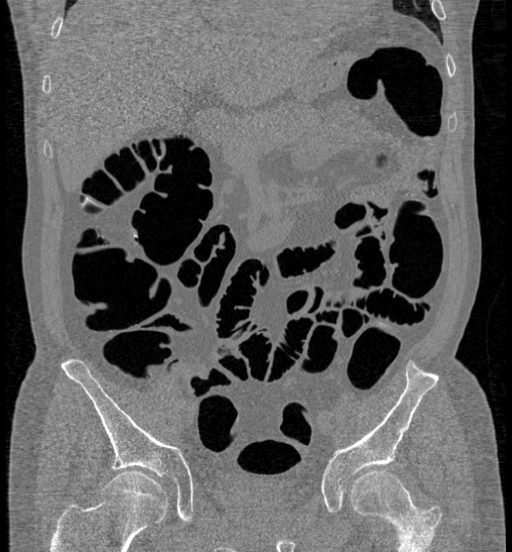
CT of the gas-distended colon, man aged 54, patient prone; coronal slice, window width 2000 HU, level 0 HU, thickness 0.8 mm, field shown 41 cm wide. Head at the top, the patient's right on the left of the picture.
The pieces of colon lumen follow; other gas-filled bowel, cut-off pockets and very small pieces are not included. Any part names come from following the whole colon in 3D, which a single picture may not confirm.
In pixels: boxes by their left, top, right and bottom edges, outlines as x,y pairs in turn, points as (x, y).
Colon lumen: 13 pieces.
1. Cecum-ascending junction, on the patient's right: (l=73, t=249, r=170, b=330); 4.1 cm wide; no fluid.
2. Ascending colon, on the patient's right: outline (90,229,94,231,95,238,97,240,100,238,102,240,102,243,97,243,90,246,78,246,78,244,82,241,84,232); 1.1 cm wide; gas-filled, no fluid.
3. Ascending colon near the right colic (hepatic) flexure, on the patient's right: outline (99,170,101,170,112,181,120,192,119,195,108,204,82,190,85,180,87,178,91,178,94,173); 2.0 cm wide; no fluid.
4. Cecum, on the patient's right: (l=104, t=331, r=170, b=377); 3.1 cm wide; gas-filled, no fluid.
5. Ascending colon near the right colic (hepatic) flexure, on the patient's right: outline (125,148,129,150,144,174,141,179,135,180,134,186,130,189,125,189,118,179,105,166,105,161,109,157,115,154,119,157,120,151); 2.1 cm wide; filled with gas.
6. Transverse colon running into the right colic (hepatic) flexure, on the patient's right: outline (176,138,192,143,188,151,199,148,206,155,210,183,196,185,211,193,212,204,205,218,197,219,201,227,179,258,160,264,148,257,136,240,139,235,132,222,135,211,146,213,140,207,145,195,153,192,164,199,168,196,167,192,155,189,155,181,159,174,173,172,171,164,161,169,160,163,167,151,165,141); 4.3 cm wide; no fluid.
7. Right colic (hepatic) flexure running into the ascending colon, on the patient's right: outline (144,141,146,141,149,145,151,153,150,154,156,163,155,167,151,168,150,170,146,164,146,161,143,158,142,162,140,162,137,158,137,154,140,153,139,144); 0.9 cm wide; 10% of it is fluid, fluid at (l=137, t=154, r=142, b=162).
8. Upper rectum or lowest sigmoid colon: (l=198, t=395, r=236, b=451); 2.9 cm wide; filled with gas.
9. Sigmoid colon, near the midline: (l=238, t=440, r=300, b=474); 2.7 cm wide; gas-filled, no fluid.
10. Sigmoid colon, on the patient's left: outline (292,403,297,403,302,406,300,413,310,428,309,440,307,444,301,442,295,437,285,434,280,427,283,423,284,409,287,405); 1.9 cm wide; gas only.
11. Junction of the sigmoid and descending colon, on the patient's left: (l=347, t=328, r=399, b=388); 3.2 cm wide; gas only.
12. Descending colon running into the left colic (splenic) flexure, on the patient's left: outline (390,48,420,54,424,64,438,73,440,123,433,135,419,135,409,128,389,101,380,77,375,92,368,98,356,97,348,88,349,71,356,61); 4.3 cm wide; gas-filled, no fluid.
13. Descending colon, on the patient's left: (l=390, t=201, r=442, b=297); 3.9 cm wide; no fluid.